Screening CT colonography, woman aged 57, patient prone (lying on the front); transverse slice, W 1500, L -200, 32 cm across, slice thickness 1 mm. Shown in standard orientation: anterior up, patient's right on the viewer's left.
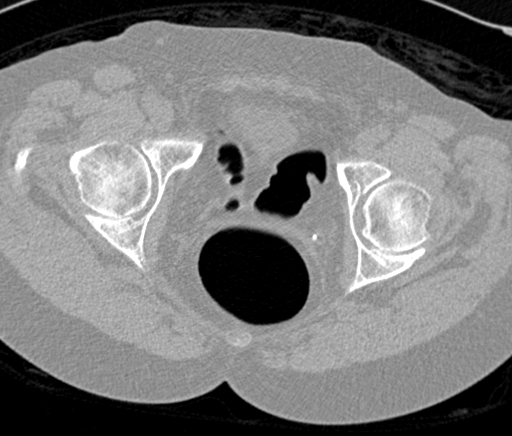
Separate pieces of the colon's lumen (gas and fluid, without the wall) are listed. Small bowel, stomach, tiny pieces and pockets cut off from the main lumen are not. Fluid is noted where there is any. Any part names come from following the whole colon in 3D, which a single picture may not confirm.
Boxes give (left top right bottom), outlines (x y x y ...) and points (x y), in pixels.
Level: about 14 cm below the top of the iliac crests. 3 separate pieces of colon lumen.
Rectum, near the midline, at (199 229 308 323): 5.5 cm wide. Sigmoid colon, near the midline, at (219 146 240 173): 1.0 cm wide. Sigmoid colon, on the patient's left, at outline (306 152 318 152 323 155 323 179 321 181 312 171 306 172 305 183 309 196 296 213 284 215 266 209 261 210 256 201 270 186 271 178 278 172 278 165 290 156): 2.4 cm wide.